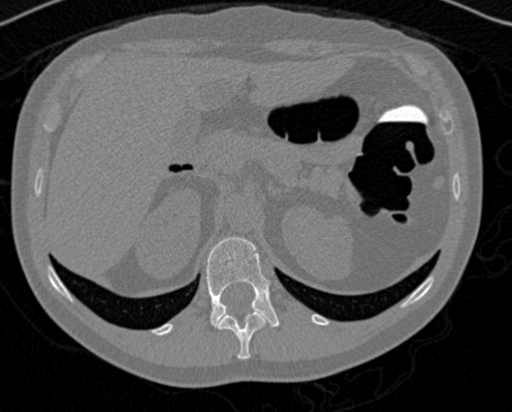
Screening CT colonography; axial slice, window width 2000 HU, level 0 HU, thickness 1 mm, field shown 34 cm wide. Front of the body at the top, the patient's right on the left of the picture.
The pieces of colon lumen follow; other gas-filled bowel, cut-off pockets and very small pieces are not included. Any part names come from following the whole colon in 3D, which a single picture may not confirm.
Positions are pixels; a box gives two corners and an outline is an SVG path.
The fluid lies against the anterior wall of the bowel, so the patient is prone (lying on the front).
Level: about 12 cm above the iliac crests. 2 separate pieces of colon lumen.
1. Transverse colon, on the patient's left: x1=268 y1=97 x2=357 y2=143; 2.6 cm wide; gas only.
2. Splenic flexure, on the patient's left: outline M402 106H414L424 113L427 120L424 131L433 154L430 160L419 162L415 144L406 140L404 148L413 167L401 171L394 164L391 169L410 181L405 196L407 207L381 206L370 214L362 209L365 198L349 173L357 157L364 155V140L378 120L385 112Z; 2.7 cm wide; fluid fills about 10%, contrast-tagged, about 980 HU, up to 13 mm deep, fluid at x1=378 y1=106 x2=427 y2=125.